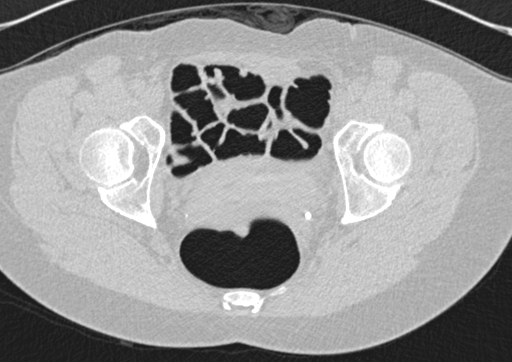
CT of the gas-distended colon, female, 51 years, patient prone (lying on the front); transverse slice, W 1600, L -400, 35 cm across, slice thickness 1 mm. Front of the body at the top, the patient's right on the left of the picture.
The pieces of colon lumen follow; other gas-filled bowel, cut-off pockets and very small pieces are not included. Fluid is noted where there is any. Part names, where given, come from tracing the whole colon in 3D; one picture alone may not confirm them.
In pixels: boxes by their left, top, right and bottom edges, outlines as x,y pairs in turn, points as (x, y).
Level: about 14 cm below the iliac crests. 2 separate pieces of colon lumen.
Rectum near the sigmoid colon, across the midline, at (l=180, t=220, r=298, b=288): 4.0 cm wide. Sigmoid colon, on the patient's left, at (l=286, t=76, r=330, b=127): 2.5 cm wide.